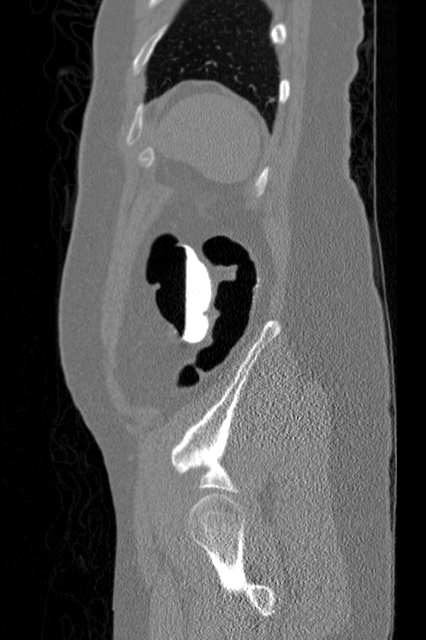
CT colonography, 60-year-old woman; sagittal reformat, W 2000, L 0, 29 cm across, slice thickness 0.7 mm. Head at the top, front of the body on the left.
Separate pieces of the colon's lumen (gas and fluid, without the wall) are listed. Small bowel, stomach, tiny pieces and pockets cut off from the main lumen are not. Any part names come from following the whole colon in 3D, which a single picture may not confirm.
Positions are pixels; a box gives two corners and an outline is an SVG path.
Patient supine (lying on the back): fluid settles along the back wall.
The plane lies 10 cm left of the midline. 3 separate pieces of colon lumen.
1. Transverse colon: x1=147 y1=235 x2=213 y2=339; 3.5 cm wide; fluid fills about 45%, tagged (1250 HU), up to 22 mm deep, fluid at x1=182 y1=246 x2=213 y2=339.
2. Junction of the sigmoid and descending colon: x1=179 y1=366 x2=198 y2=385; 1.0 cm wide; filled with gas.
3. Descending colon near the sigmoid colon: outline M217 236L226 237L246 251L253 264L255 283L250 290L247 322L241 335L220 362L204 371L196 365L197 356L215 341L213 330L221 315L220 308L215 305L219 286L222 281H234L239 267L236 263L215 264L204 253V243Z; 2.3 cm wide; gas-filled; some tagged residue lies along the wall.